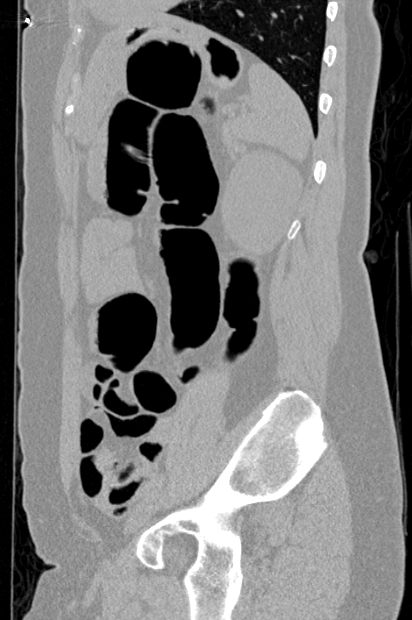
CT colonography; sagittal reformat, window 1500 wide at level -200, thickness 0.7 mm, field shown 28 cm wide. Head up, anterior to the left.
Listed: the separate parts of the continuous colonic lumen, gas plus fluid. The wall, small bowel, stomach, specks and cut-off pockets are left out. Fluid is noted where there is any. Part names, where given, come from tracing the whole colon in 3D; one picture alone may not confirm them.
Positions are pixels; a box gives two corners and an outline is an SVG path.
Position: prone (lying on the front), as the fluid layers on the anterior side.
The plane lies 6 cm left of the midline. Colon lumen: 8 pieces.
| Part | Place | Width | Content |
| --- | --- | --- | --- |
| colon | outline M127 99L156 111L145 128L146 153L130 143H120L129 156L148 169L147 190L138 187L135 191L145 200L133 214L98 200L86 186L90 145L116 106Z | 3.6 cm | 25% of it is fluid, untagged (50 HU), up to 16 mm deep, fluid at x1=86 y1=122 x2=108 y2=203 |
| colon | x1=86 y1=293 x2=156 y2=371 | 4.0 cm | about 10% fluid, not tagged, about 20 HU, up to 10 mm deep, fluid at x1=86 y1=316 x2=99 y2=350 |
| colon | x1=127 y1=41 x2=200 y2=108 | 4.2 cm | gas |
| colon | x1=134 y1=371 x2=175 y2=412 | 2.2 cm | gas |
| colon | x1=152 y1=113 x2=218 y2=225 | 3.8 cm | a trace of fluid |
| colon | x1=152 y1=229 x2=219 y2=349 | 3.6 cm | under 5% fluid, up to 7 mm deep, fluid at x1=152 y1=230 x2=161 y2=242 |
| colon | x1=182 y1=368 x2=197 y2=382 | 0.7 cm | gas |
| colon | x1=224 y1=262 x2=258 y2=356 | 2.3 cm | gas |